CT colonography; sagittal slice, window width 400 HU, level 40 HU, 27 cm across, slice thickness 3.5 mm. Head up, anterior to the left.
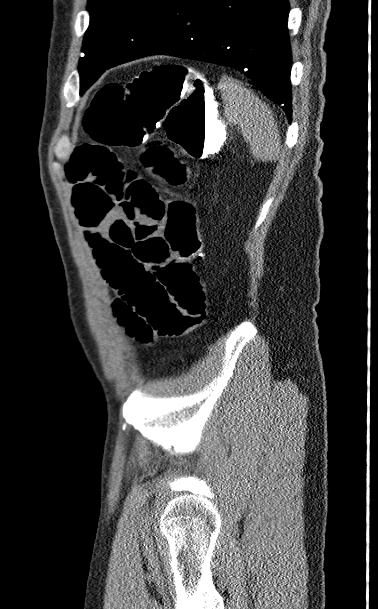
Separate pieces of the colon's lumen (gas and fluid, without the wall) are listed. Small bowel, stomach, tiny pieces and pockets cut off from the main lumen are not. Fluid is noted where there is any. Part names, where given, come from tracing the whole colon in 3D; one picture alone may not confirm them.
In pixels: boxes by their left, top, right and bottom edges, outlines as x,y pairs in turn, points as (x, y).
Position: supine (lying on the back), as the fluid layers on the posterior side.
The plane lies 10 cm left of the midline. Colon lumen: 3 pieces.
1. Splenic flexure running into the transverse colon: outline (169,67,184,69,181,81,185,82,186,90,164,109,151,131,144,123,141,125,139,143,109,144,92,136,92,103,105,86,117,85,121,89,119,97,126,103,133,94,129,84,139,80,144,72,150,74,157,68); 3.1 cm wide; under 5% fluid, contrast-tagged, about 550 HU, up to 6 mm deep, fluid at (l=179, t=82, r=186, b=97).
2. Descending colon near the splenic flexure: outline (197,80,199,83,203,80,211,91,216,103,216,119,224,126,225,134,218,149,206,157,193,155,181,143,171,139,165,126,173,108,178,108,199,87,204,86,202,83,195,84); 3.2 cm wide; about 40% fluid, contrast-tagged, about 1090 HU, up to 18 mm deep, fluid at (l=200, t=81, r=225, b=157).
3. Descending colon: (l=166, t=203, r=199, b=254); 1.9 cm wide; a trace of fluid.